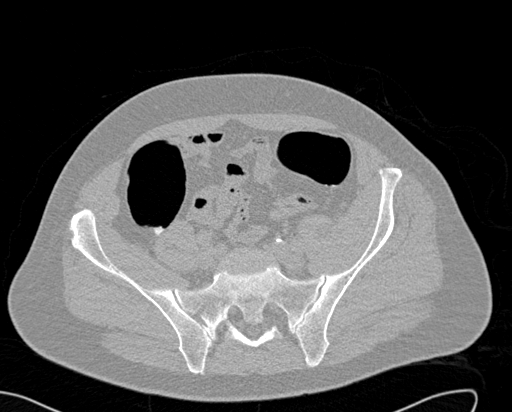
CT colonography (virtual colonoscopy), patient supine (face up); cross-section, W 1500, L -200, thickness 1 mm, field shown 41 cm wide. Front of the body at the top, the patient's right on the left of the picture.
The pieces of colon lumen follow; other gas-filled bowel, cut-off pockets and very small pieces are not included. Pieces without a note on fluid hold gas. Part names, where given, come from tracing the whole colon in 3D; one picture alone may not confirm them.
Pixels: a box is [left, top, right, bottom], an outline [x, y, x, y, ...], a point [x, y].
The slice lies about 6 cm below the top of the iliac crests. 2 separate pieces of colon lumen.
1. Loop of colon, on the patient's right: [128, 141, 185, 227]; 4.4 cm wide; gas, with bright residue at its wall.
2. Loop of colon, on the patient's left: [278, 132, 349, 184]; 3.7 cm wide.